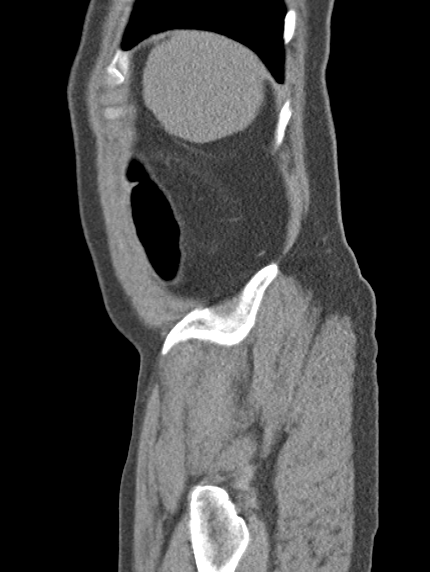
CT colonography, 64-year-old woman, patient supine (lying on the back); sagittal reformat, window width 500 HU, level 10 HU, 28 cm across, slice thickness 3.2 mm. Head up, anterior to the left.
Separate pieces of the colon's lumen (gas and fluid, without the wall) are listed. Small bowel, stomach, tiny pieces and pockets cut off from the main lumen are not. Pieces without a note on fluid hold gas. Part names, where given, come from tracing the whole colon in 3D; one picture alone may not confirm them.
Pixels: a box is [left, top, right, bottom], an outline [x, y, x, y, ...], a point [x, y].
The plane lies 11 cm left of the midline. The open lumen of the colon shows in one place.
| Part | Place | Width |
| --- | --- | --- |
| loop of colon | outline [145, 182, 149, 182, 166, 203, 175, 224, 176, 258, 169, 274, 163, 274, 154, 263, 135, 221, 134, 192, 136, 187] | 2.3 cm |